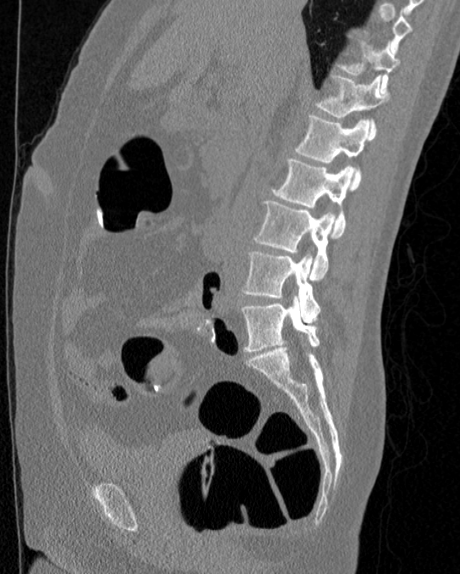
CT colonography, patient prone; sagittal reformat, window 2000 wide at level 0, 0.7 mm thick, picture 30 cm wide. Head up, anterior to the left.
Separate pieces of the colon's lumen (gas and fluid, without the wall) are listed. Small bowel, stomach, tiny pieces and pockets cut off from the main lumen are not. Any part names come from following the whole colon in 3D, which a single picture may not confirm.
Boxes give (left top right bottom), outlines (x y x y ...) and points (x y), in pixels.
The plane lies 2 cm right of the midline. The open lumen of the colon shows in 6 places.
| Part | Place | Width | Content |
| --- | --- | --- | --- |
| transverse colon | (97 138 171 231) | 3.0 cm | under 5% fluid, contrast-tagged, about 1100 HU, up to 5 mm deep, fluid at (97 208 103 224) |
| sigmoid colon | outline (134 338 156 339 160 341 162 345 161 350 145 364 142 377 143 380 139 382 129 376 122 360 122 349 124 344 128 340) | 1.9 cm | gas only |
| rectum | outline (217 446 235 448 259 464 284 523 257 527 251 524 242 502 242 522 231 519 223 527 200 530 188 523 181 507 181 479 189 464 202 455 199 473 204 502 216 469) | 3.2 cm | filled with gas |
| sigmoid colon | (199 381 259 438) | 3.3 cm | filled with gas |
| sigmoid colon | outline (276 413 287 414 291 421 305 435 306 440 305 443 295 447 290 447 289 449 287 447 286 449 272 451 267 454 258 450 256 442 268 419 272 414) | 2.1 cm | gas-filled, no fluid |
| rectosigmoid region | (271 450 319 518) | 2.9 cm | no fluid |